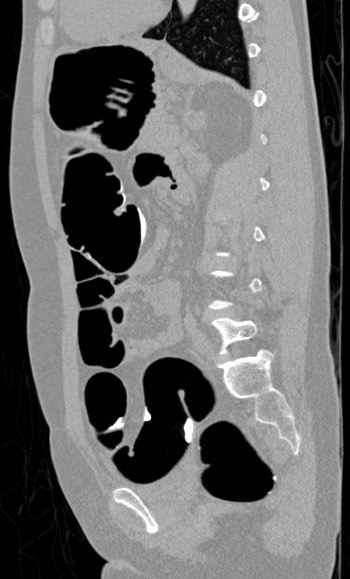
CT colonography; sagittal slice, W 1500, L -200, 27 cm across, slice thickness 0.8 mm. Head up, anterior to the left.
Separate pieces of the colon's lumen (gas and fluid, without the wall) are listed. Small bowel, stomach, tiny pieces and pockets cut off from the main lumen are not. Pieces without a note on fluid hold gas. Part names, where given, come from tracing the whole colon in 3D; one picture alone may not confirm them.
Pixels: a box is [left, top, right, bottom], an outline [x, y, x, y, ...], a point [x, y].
The fluid lies against the posterior wall of the bowel, so the patient is supine (face up).
The plane lies 3 cm left of the midline. 5 separate pieces of colon lumen.
Transverse colon near the hepatic flexure at [61, 154, 145, 272]: 4.0 cm wide, under 5% fluid, tagged (720 HU), up to 6 mm deep, fluid at [138, 211, 145, 244]. Sigmoid colon at [85, 373, 125, 430]: 3.2 cm wide, gas, with bright residue at its wall. Sigmoid colon at outline [118, 430, 121, 431, 122, 436, 120, 441, 113, 448, 106, 446, 98, 438, 98, 436, 100, 435, 106, 435, 107, 433]: 1.2 cm wide, gas, with bright residue at its wall. Sigmoid colon at outline [164, 358, 180, 359, 197, 368, 211, 387, 213, 403, 196, 420, 185, 402, 185, 390, 178, 388, 176, 394, 185, 418, 193, 425, 191, 440, 185, 442, 182, 455, 160, 478, 134, 482, 113, 458, 123, 447, 128, 448, 129, 457, 135, 454, 139, 433, 145, 421, 152, 418, 145, 401, 144, 376, 150, 365]: 3.7 cm wide, a little fluid, tagged bright, near 1320 HU, up to 9 mm deep, fluid at [182, 420, 193, 441]. Rectum near the sigmoid colon at [200, 421, 273, 501]: 4.2 cm wide.